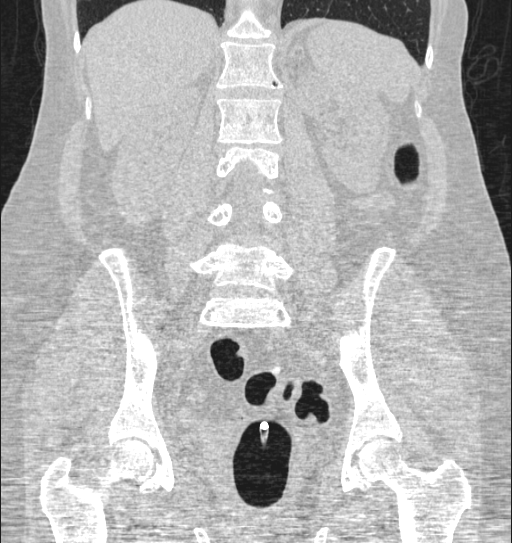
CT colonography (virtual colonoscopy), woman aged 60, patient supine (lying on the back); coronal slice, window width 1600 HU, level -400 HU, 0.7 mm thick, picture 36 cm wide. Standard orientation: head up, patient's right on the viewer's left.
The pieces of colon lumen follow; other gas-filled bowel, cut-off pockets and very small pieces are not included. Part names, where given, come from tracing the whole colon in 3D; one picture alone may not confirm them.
Pixels: a box is [left, top, right, bottom], an outline [x, y, x, y, ...], a point [x, y].
5 separate pieces of colon lumen.
| Part | Side | Place | Width | Content |
| --- | --- | --- | --- | --- |
| sigmoid colon | near the midline | [211, 339, 243, 379] | 1.7 cm | filled with gas |
| rectum | near the midline | [233, 422, 290, 506] | 3.6 cm | gas, with bright residue at its wall |
| sigmoid colon | near the midline | [245, 372, 275, 404] | 1.5 cm | filled with gas |
| sigmoid colon | on the patient's left | [296, 381, 327, 421] | 1.4 cm | gas only |
| descending colon | on the patient's left | [395, 146, 417, 181] | 1.6 cm | no fluid |